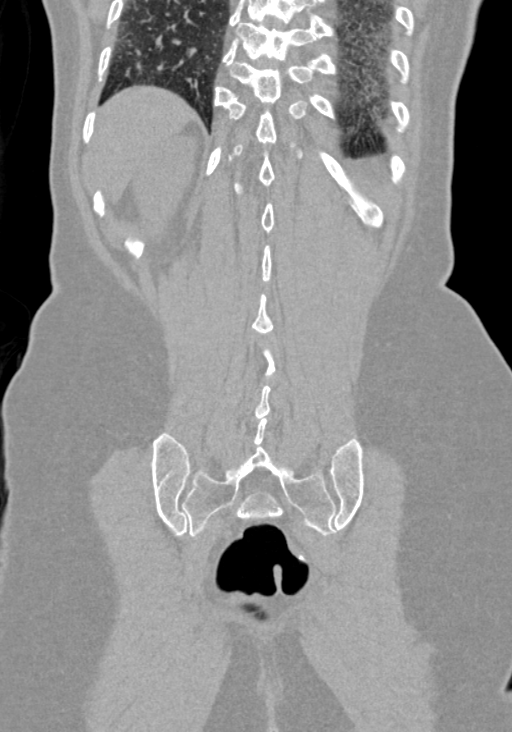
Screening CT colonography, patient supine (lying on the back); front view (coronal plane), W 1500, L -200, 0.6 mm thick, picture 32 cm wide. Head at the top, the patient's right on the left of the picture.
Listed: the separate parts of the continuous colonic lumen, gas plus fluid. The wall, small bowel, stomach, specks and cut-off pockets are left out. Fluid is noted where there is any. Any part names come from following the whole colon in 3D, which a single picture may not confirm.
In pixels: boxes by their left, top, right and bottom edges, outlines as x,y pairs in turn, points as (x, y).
The open lumen of the colon shows in one place.
1. Rectosigmoid region, near the midline: (l=217, t=525, r=307, b=594); 3.1 cm wide.